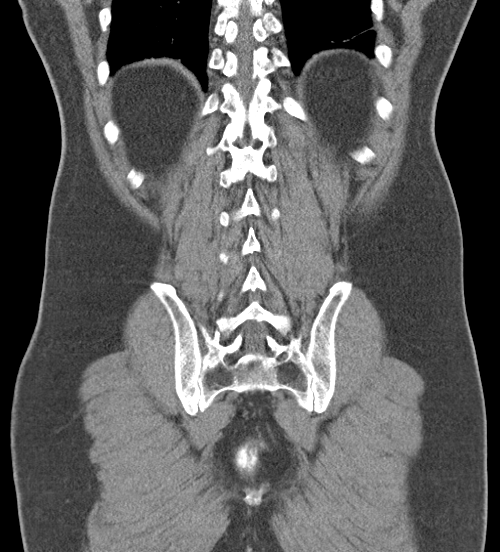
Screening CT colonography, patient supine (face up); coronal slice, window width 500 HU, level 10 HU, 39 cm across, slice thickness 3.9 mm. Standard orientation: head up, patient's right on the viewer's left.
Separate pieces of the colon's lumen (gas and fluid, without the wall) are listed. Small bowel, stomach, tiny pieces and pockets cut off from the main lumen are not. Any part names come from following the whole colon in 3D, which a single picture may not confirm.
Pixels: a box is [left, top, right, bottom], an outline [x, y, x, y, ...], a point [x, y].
Colon lumen: one piece.
| Part | Side | Place | Width | Content |
| --- | --- | --- | --- | --- |
| rectum | near the midline | [238, 449, 254, 467] | 0.9 cm | fluid-filled, almost no gas, contrast-tagged, about 220 HU |